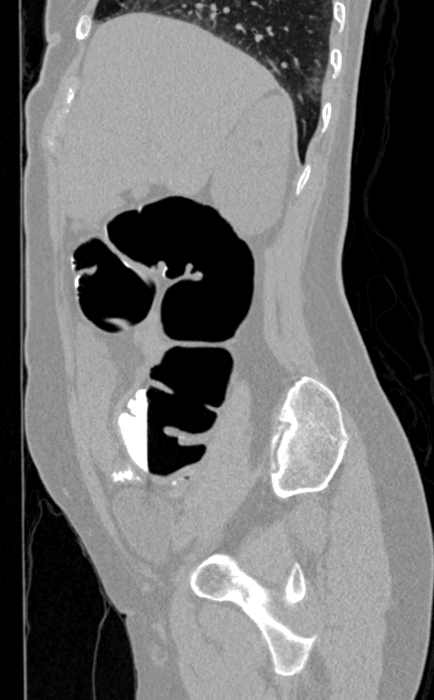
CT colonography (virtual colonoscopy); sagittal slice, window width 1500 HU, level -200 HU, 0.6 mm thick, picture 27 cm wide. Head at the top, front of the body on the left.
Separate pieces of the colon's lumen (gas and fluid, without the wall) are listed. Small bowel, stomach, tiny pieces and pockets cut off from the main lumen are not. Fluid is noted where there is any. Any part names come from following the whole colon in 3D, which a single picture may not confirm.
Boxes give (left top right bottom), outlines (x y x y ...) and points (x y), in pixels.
The fluid lies against the front wall of the bowel, so the patient is prone (lying on the front).
The plane lies 6 cm right of the midline. 3 separate pieces of colon lumen.
Transverse colon at outline (92 239 103 243 148 287 153 284 149 309 136 323 120 316 105 316 103 320 118 329 107 330 84 313 75 278 93 275 98 265 76 269 71 257 77 248): 3.2 cm wide, under 5% fluid, contrast-tagged, about 670 HU, up to 4 mm deep, fluid at (75 275 80 287). Right colic (hepatic) flexure running into the ascending colon at outline (168 197 188 198 211 207 246 244 252 257 248 309 232 336 222 341 171 338 164 329 162 302 167 290 181 280 199 282 204 275 201 270 192 272 194 265 188 261 182 274 167 277 169 269 164 260 147 265 132 259 109 237 108 224 116 216 134 210 139 214 143 207): 4.1 cm wide, gas, with bright residue at its wall. Cecum near the ascending colon at outline (174 347 222 348 232 362 223 400 218 406 203 404 215 413 209 428 192 433 174 425 162 427 162 432 176 438 181 447 204 445 202 455 167 474 158 474 145 471 132 460 118 417 130 412 128 402 140 389 175 393 150 374): 3.5 cm wide, 20% of it is fluid, tagged (900 HU), up to 20 mm deep, fluid at (118 389 149 471).